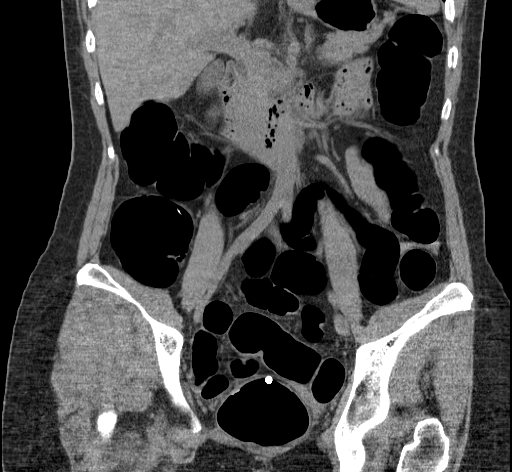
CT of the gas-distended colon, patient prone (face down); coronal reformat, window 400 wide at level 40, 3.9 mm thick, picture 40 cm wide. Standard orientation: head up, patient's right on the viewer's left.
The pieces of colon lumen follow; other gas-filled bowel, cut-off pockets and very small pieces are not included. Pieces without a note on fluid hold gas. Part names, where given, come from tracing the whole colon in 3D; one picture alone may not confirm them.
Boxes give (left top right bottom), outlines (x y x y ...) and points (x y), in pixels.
Colon lumen: 9 pieces.
1. Ascending colon, on the patient's right: (112 197 191 286); 4.6 cm wide.
2. Transverse colon running into the right colic (hepatic) flexure, on the patient's right: outline (152 104 164 105 172 114 176 129 171 141 175 143 181 135 189 159 193 158 196 147 220 164 218 175 211 181 203 172 203 184 193 197 164 194 157 186 161 169 151 181 143 183 131 176 129 165 137 164 131 151 124 153 122 137 135 114); 3.4 cm wide.
3. Rectum, near the midline: (218 380 307 443); 4.4 cm wide; gas, with bright residue at its wall.
4. Sigmoid colon, near the midline: outline (244 314 265 317 295 342 314 353 317 362 305 380 283 375 271 367 265 359 264 347 245 351 233 342 230 333 236 321); 2.8 cm wide.
5. Sigmoid colon, on the patient's left: (313 360 343 400); 1.8 cm wide.
6. Transverse colon, on the patient's left: outline (375 142 395 157 401 169 409 176 410 189 395 204 390 186 382 183 377 176 378 161 367 154 370 144); 1.9 cm wide.
7. Splenic flexure running into the transverse colon, on the patient's left: (377 15 440 123); 3.7 cm wide.
8. Transverse colon, on the patient's left: outline (411 197 415 198 415 205 407 212 409 218 413 219 415 214 424 211 432 212 436 218 438 229 432 241 413 239 407 232 398 229 392 223 393 213 401 207 406 199); 2.1 cm wide.
9. Junction of the sigmoid and descending colon, on the patient's left: (401 251 434 288); 2.6 cm wide.